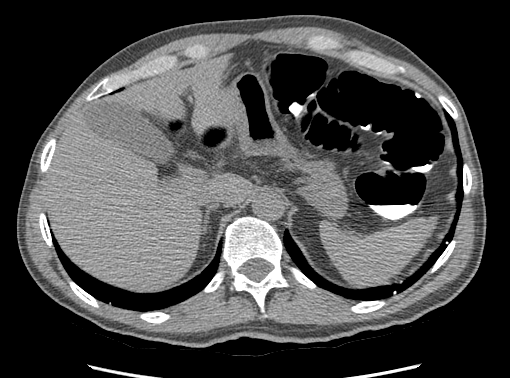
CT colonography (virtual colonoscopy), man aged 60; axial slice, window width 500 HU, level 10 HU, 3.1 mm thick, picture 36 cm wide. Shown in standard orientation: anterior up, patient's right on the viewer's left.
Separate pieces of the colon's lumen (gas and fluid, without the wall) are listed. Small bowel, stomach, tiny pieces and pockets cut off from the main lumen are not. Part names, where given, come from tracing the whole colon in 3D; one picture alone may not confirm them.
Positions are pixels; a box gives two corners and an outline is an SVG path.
The fluid lies against the back wall of the bowel, so the patient is supine.
Height: about 15 cm above the top of the iliac crests. Colon lumen: 3 pieces.
| Part | Side | Place | Width | Content |
| --- | --- | --- | --- | --- |
| transverse colon | on the patient's left | x1=272 y1=55 x2=325 y2=111 | 3.0 cm | gas, with bright residue at its wall |
| left colic (splenic) flexure running into the transverse colon | on the patient's left | outline M347 72L411 92L434 112L442 146L429 169L400 167L383 158L389 155L383 146L396 135L395 129L374 130L372 121L353 124L320 105L317 97L323 89L326 103L331 100V81L334 80V92H342L339 79Z | 3.2 cm | a little fluid, contrast-tagged, about 810 HU, fluid at x1=412 y1=158 x2=435 y2=171 |
| descending colon running into the left colic (splenic) flexure | on the patient's left | x1=356 y1=174 x2=424 y2=218 | 2.8 cm | about 25% fluid, tagged bright, near 1100 HU, up to 11 mm deep, fluid at x1=370 y1=203 x2=415 y2=218 |